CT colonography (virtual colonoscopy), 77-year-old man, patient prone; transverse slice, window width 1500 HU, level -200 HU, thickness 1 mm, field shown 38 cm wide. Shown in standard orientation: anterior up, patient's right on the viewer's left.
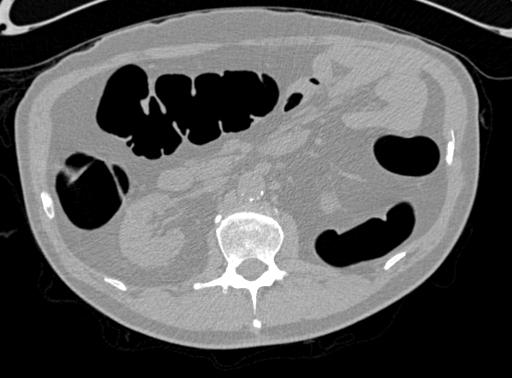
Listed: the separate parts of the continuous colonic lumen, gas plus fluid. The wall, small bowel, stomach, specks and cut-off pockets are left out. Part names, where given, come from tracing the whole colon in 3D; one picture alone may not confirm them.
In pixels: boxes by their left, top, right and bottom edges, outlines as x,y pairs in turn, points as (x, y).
Height: about 11 cm above the iliac crests. The open lumen of the colon shows in 5 places.
1. Loop of colon, on the patient's right: (l=56, t=154, r=120, b=228); 3.7 cm wide; filled with gas.
2. Loop of colon, on the patient's right: outline (127,65,146,76,147,94,139,105,147,116,151,97,162,114,167,112,155,88,163,75,189,78,194,97,195,79,202,74,247,71,262,83,263,74,271,78,278,94,268,112,248,115,248,127,225,131,219,119,218,136,201,144,173,120,180,142,172,152,161,147,158,157,148,158,133,151,134,142,127,144,131,134,108,132,97,121,108,80); 3.5 cm wide; gas only.
3. Loop of colon, on the patient's right: (l=114, t=166, r=127, b=192); 0.6 cm wide; gas-filled, no fluid.
4. Loop of colon, on the patient's left: outline (401,203,410,206,413,225,410,233,384,254,337,266,325,261,317,252,316,241,325,231,333,230,341,235,373,218,385,222,387,213); 2.7 cm wide; gas-filled, no fluid.
5. Loop of colon, on the patient's left: (l=374, t=136, r=438, b=175); 2.9 cm wide; gas only.
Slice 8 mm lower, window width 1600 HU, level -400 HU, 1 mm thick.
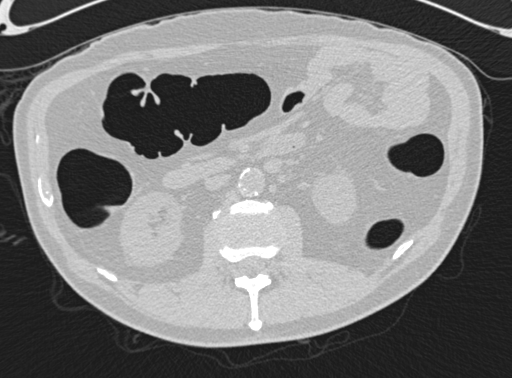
4 separate pieces of colon lumen.
1. Loop of colon, on the patient's right: (l=57, t=149, r=131, b=226); 4.0 cm wide; filled with gas.
2. Loop of colon, on the patient's right: (l=103, t=74, r=269, b=158); 3.8 cm wide; gas only.
3. Loop of colon, on the patient's left: (l=367, t=220, r=402, b=247); 1.8 cm wide; filled with gas.
4. Loop of colon, on the patient's left: (l=389, t=134, r=443, b=175); 2.9 cm wide; gas only.
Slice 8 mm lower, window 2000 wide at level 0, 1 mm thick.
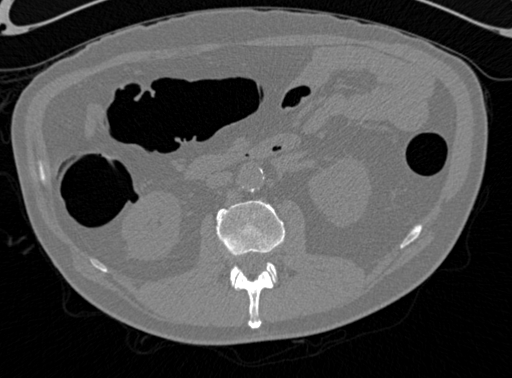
The open lumen of the colon shows in 3 places.
1. Loop of colon, on the patient's right: (l=61, t=154, r=137, b=226); 4.5 cm wide; gas-filled, no fluid.
2. Loop of colon, on the patient's right: (l=107, t=78, r=258, b=152); 4.1 cm wide; filled with gas.
3. Loop of colon, on the patient's left: (l=406, t=133, r=446, b=175); 2.9 cm wide; gas-filled, no fluid.